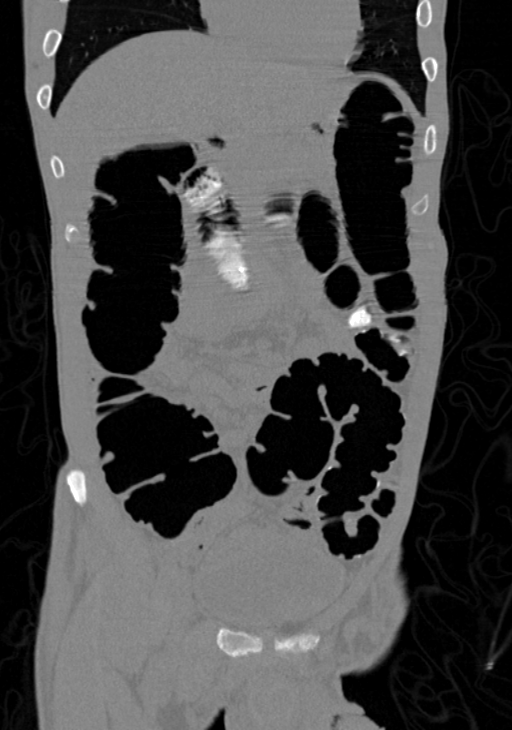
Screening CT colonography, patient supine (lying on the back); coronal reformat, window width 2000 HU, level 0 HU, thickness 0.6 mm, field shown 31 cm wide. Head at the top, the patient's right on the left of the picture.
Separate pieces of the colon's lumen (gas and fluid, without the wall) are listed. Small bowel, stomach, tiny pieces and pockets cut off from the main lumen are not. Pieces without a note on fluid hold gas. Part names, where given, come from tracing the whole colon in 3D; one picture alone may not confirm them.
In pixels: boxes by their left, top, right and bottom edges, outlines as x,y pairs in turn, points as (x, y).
13 separate pieces of colon lumen.
1. Ascending colon near the hepatic flexure, on the patient's right: (l=82, t=146, r=194, b=373); 4.8 cm wide.
2. Cecum near the ascending colon, on the patient's right: outline (146,394,169,404,183,405,186,411,193,409,192,418,202,416,212,426,201,433,205,438,216,434,217,446,192,455,189,461,221,452,229,456,235,468,228,492,211,505,199,507,181,530,170,537,155,530,150,520,134,519,125,506,133,491,164,481,166,474,158,472,116,493,103,468,115,454,111,450,100,454,100,422); 4.6 cm wide.
3. Ascending colon near the cecum, on the patient's right: outline (111,377,130,379,142,389,129,391,128,393,117,395,116,397,101,400,99,402,99,396,102,393,100,390,100,385,106,378); 1.2 cm wide.
4. Transverse colon running into the hepatic flexure, near the midline: (l=183, t=168, r=221, b=205); 1.7 cm wide; 90% of it is fluid, tagged bright, near 430 HU, fluid at (l=183, t=172, r=221, b=205).
5. Transverse colon, near the midline: (l=207, t=239, r=247, b=286); 1.6 cm wide; filled with fluid, tagged (570 HU).
6. Sigmoid colon, on the patient's left: outline (324,353,361,361,363,373,369,369,398,396,403,418,399,440,384,446,395,457,385,470,369,472,375,485,357,497,363,506,338,519,325,517,318,503,329,493,322,487,326,473,342,466,336,450,345,440,343,426,357,419,357,403,337,420,326,402,326,386,316,387,325,415,318,419,330,424,332,440,325,463,310,479,288,468,280,478,284,489,264,493,254,484,247,459,250,447,259,454,267,450,256,440,267,416,292,417,272,407,275,383,291,376,293,362,306,358,318,366); 3.4 cm wide; gas-filled; some tagged residue lies along the wall.
7. Transverse colon, on the patient's left: (l=298, t=194, r=337, b=271); 2.1 cm wide.
8. Sigmoid colon, on the patient's left: outline (366,515,371,516,378,524,376,531,377,539,371,548,366,549,362,553,355,553,348,558,342,552,333,553,322,530,325,525,334,521,342,521,346,535,350,538,356,537,359,530,358,521); 1.3 cm wide.
9. Transverse colon, on the patient's left: (l=325, t=266, r=359, b=307); 1.9 cm wide.
10. Splenic flexure running into the transverse colon, on the patient's left: (l=334, t=81, r=415, b=312); 3.8 cm wide.
11. Transverse colon, on the patient's left: outline (372,329,376,329,380,335,384,335,387,338,388,336,390,338,395,336,405,340,403,343,389,344,397,356,405,358,408,365,404,376,400,380,390,380,387,377,388,370,376,367,369,361,366,353,357,346,355,336,365,334); 1.6 cm wide; gas, with bright residue at its wall.
12. Sigmoid colon, on the patient's left: (l=372, t=490, r=393, b=515); 1.0 cm wide.
13. Transverse colon, on the patient's left: (l=387, t=317, r=413, b=329); 0.7 cm wide.